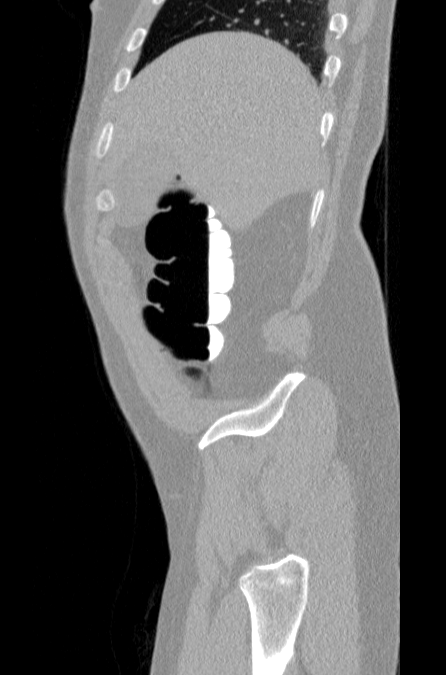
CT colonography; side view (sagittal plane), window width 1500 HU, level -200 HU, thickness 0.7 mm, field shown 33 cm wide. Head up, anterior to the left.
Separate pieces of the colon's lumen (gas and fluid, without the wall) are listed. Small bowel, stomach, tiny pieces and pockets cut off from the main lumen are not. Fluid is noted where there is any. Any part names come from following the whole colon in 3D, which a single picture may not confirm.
Pixels: a box is [left, top, right, bottom], an outline [x, y, x, y, ...], a point [x, y].
The fluid lies against the back wall of the bowel, so the patient is supine (face up).
The plane lies 13 cm right of the midline. The open lumen of the colon shows in one place.
Ascending colon at [144, 192, 233, 360]: 4.5 cm wide, fluid fills about 25%, tagged bright, near 1140 HU, up to 22 mm deep, fluid at [204, 207, 233, 323] and [206, 326, 223, 357].